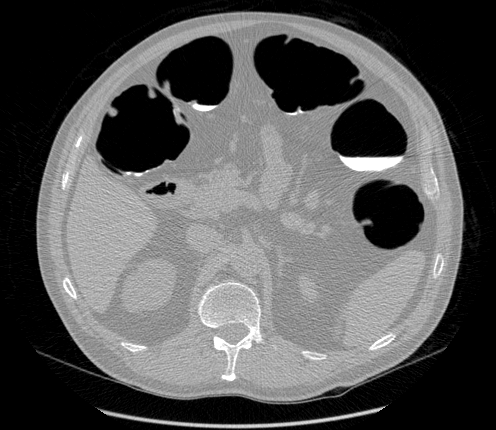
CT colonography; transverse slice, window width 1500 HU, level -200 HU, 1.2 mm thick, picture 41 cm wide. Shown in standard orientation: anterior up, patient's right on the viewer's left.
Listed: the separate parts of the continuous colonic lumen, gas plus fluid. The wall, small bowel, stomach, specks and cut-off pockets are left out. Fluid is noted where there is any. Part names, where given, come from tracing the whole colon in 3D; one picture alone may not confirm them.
In pixels: boxes by their left, top, right and bottom edges, outlines as x,y pairs in turn, points as (x, y).
Position: supine (lying on the back), as the fluid layers on the back side.
The slice lies about 13 cm above the iliac crests. Colon lumen: 5 pieces.
Ascending colon near the right colic (hepatic) flexure, on the patient's right, at (l=96, t=85, r=189, b=172): 5.4 cm wide, gas, with bright residue at its wall. Transverse colon near the right colic (hepatic) flexure, on the patient's right, at (l=157, t=36, r=232, b=110): 5.1 cm wide, about 5% fluid, tagged bright, near 860 HU, up to 10 mm deep, fluid at (l=188, t=99, r=216, b=110). Transverse colon, on the patient's left, at (l=254, t=35, r=363, b=111): 5.2 cm wide, gas, with bright residue at its wall. Transverse colon, on the patient's left, at (l=331, t=100, r=406, b=170): 5.3 cm wide, 20% of it is fluid, tagged bright, near 880 HU, up to 14 mm deep, fluid at (l=341, t=154, r=401, b=170). Descending colon near the left colic (splenic) flexure, on the patient's left, at (l=353, t=181, r=423, b=248): 4.1 cm wide.